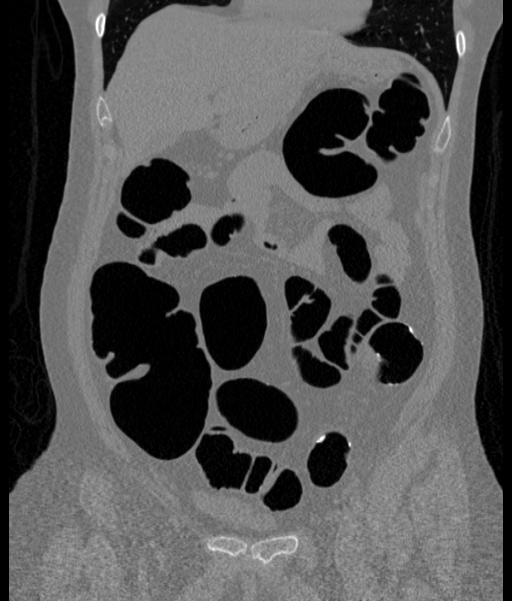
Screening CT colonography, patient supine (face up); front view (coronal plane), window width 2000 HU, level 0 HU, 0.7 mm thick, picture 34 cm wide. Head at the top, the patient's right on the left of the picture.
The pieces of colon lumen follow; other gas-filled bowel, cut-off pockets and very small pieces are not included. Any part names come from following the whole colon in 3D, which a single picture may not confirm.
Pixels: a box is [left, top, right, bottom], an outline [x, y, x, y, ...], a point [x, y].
The open lumen of the colon shows in 12 places.
Cecum near the ascending colon, on the patient's right, at [91, 263, 211, 459]: 5.4 cm wide, gas-filled, no fluid. Ascending colon near the hepatic flexure, on the patient's right, at outline [119, 214, 123, 214, 127, 218, 143, 226, 143, 233, 139, 236, 129, 236, 124, 233, 117, 223]: 1.0 cm wide, gas-filled, no fluid. Hepatic flexure running into the ascending colon, on the patient's right, at [121, 159, 190, 223]: 3.6 cm wide, gas only. Sigmoid colon, near the midline, at [196, 435, 250, 488]: 2.4 cm wide, no fluid. Sigmoid colon, near the midline, at [200, 276, 265, 369]: 4.3 cm wide, gas-filled, no fluid. Sigmoid colon, near the midline, at [217, 378, 296, 441]: 3.5 cm wide, filled with gas. Sigmoid colon, near the midline, at outline [261, 456, 265, 456, 269, 459, 269, 468, 265, 473, 257, 490, 255, 490, 254, 492, 248, 492, 246, 490, 246, 485, 249, 476, 251, 474, 256, 458, 260, 458]: 1.0 cm wide, filled with gas. Sigmoid colon, near the midline, at outline [285, 470, 293, 472, 300, 484, 301, 492, 294, 505, 280, 508, 279, 510, 278, 508, 272, 510, 264, 502, 264, 497, 274, 486, 281, 473]: 1.9 cm wide, no fluid. Descending colon, on the patient's left, at [283, 89, 376, 197]: 3.0 cm wide, gas-filled, no fluid. Sigmoid colon, on the patient's left, at [308, 432, 348, 486]: 2.4 cm wide, gas, with bright residue at its wall. Splenic flexure running into the transverse colon, on the patient's left, at outline [396, 79, 424, 94, 428, 115, 418, 119, 423, 131, 414, 136, 410, 150, 398, 151, 390, 144, 387, 150, 395, 156, 387, 159, 368, 145, 367, 132, 373, 125, 373, 113, 385, 112, 379, 104, 380, 96, 392, 87]: 2.7 cm wide, no fluid. Sigmoid colon, on the patient's left, at [370, 323, 422, 382]: 2.4 cm wide, gas, with bright residue at its wall.